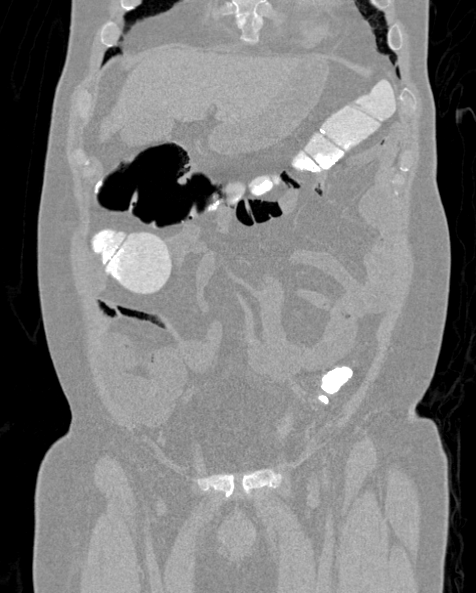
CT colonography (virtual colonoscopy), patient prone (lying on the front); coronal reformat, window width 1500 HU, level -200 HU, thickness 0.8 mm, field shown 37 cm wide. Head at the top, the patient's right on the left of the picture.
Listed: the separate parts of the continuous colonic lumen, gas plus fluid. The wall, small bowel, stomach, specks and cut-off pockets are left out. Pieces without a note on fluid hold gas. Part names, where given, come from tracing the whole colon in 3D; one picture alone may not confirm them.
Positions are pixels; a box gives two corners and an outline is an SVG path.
Colon lumen: 5 pieces.
1. Colon, on the patient's right: x1=90 y1=229 x2=173 y2=292; 4.5 cm wide; filled with fluid, contrast-tagged, about 310 HU.
2. Colon, on the patient's right: outline M164 143L174 144L186 153L180 169L185 171L176 181L182 184L194 175H203L217 189L214 191L222 201L218 207H204L179 221L157 226L133 212L136 201L131 199L123 210L100 203L97 183L126 168L150 147Z; 4.0 cm wide; a trace of fluid.
3. Colon, near the midline: outline M259 176H276L279 177L281 181L277 183L269 191L259 195L253 194L249 188L245 186L243 191L240 192L241 195L237 199H235V192L232 189L234 187L244 186L254 178Z; 1.4 cm wide; fluid-filled, almost no gas, contrast-tagged, about 450 HU.
4. Colon, on the patient's left: outline M379 83H387L393 88L396 110L374 133L353 145L328 168L312 171L293 165L296 154L319 131L323 122Z; 3.0 cm wide; fluid-filled, almost no gas, contrast-tagged, about 300 HU.
5. Colon, on the patient's left: x1=321 y1=367 x2=352 y2=392; 1.5 cm wide; filled with fluid, contrast-tagged, about 2100 HU.